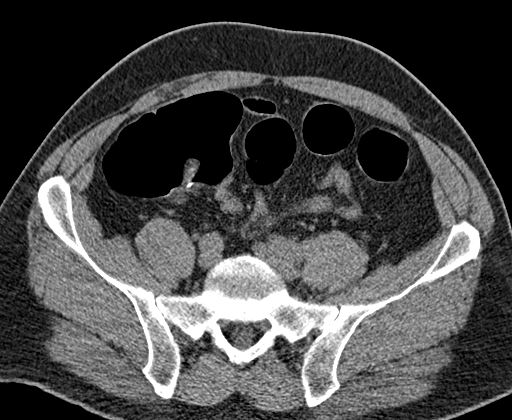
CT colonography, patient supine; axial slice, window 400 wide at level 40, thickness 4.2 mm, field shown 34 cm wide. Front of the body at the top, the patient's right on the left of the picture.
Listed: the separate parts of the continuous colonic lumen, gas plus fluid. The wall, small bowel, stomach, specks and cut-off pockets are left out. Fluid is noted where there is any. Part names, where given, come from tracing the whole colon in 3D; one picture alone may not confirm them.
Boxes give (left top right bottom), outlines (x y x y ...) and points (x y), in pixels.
The slice lies about 5 cm below the iliac crests. Colon lumen: 4 pieces.
| Part | Side | Place | Width |
| --- | --- | --- | --- |
| stretch from the ascending colon to the cecum | on the patient's right | outline (214 92 236 98 241 108 228 135 231 164 223 176 215 181 200 178 202 161 185 155 176 183 165 193 134 193 110 181 105 160 114 146 119 152 122 150 119 137 126 128 146 115 156 118 165 107) | 4.0 cm |
| sigmoid colon | near the midline | (246 120 294 180) | 2.7 cm |
| sigmoid colon | on the patient's left | (304 105 351 152) | 2.8 cm |
| sigmoid colon | on the patient's left | (361 137 405 179) | 2.5 cm |